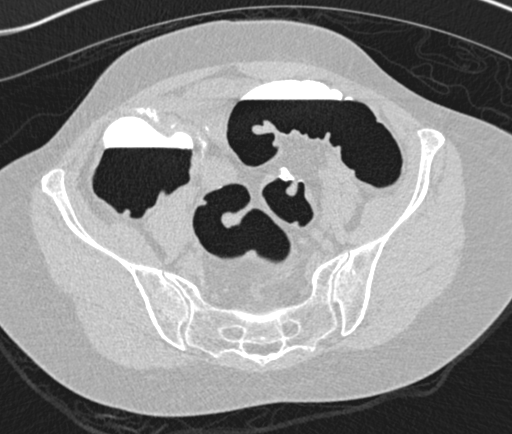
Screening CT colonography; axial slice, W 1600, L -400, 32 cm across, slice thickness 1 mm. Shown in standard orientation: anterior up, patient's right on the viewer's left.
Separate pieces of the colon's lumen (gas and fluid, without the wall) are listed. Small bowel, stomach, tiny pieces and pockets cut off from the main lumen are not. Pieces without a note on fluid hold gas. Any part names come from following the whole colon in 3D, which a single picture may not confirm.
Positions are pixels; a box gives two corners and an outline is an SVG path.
Position: prone (lying on the front), as the fluid layers on the front side.
Height: about 6 cm below the iliac crests. 4 separate pieces of colon lumen.
1. Cecum near the ascending colon, on the patient's right: x1=93 y1=117 x2=190 y2=217; 4.5 cm wide; 30% of it is fluid, contrast-tagged, about 940 HU, up to 21 mm deep, fluid at x1=106 y1=117 x2=190 y2=150.
2. Sigmoid colon, near the midline: outline M235 184L245 188L249 199L235 211L222 212L221 224L226 229L239 226L249 212L261 211L286 237L288 250L282 259L264 256L255 248L241 254L220 256L200 241L193 221L197 208L207 204L204 198L209 193Z; 2.2 cm wide.
3. Sigmoid colon near the descending colon, on the patient's left: outline M281 80L318 82L366 106L398 148L401 164L395 180L376 186L357 177L356 171L343 161L342 147L330 141L329 131L321 138L310 137L295 128L284 132L265 118L250 130L255 135L271 133V145L276 150L257 165L246 164L229 143L230 116L249 91Z; 3.2 cm wide; fluid fills about 15%, contrast-tagged, about 980 HU, up to 14 mm deep, fluid at x1=240 y1=80 x2=353 y2=101.
4. Sigmoid colon, near the midline: outline M278 179L289 182L284 189L285 194L289 197H293L297 193L299 183L303 184V197L312 213L310 219L305 224L301 225L298 220L287 221L279 216L268 204L263 195V190L267 185Z; 1.5 cm wide; gas-filled; some tagged residue lies along the wall.